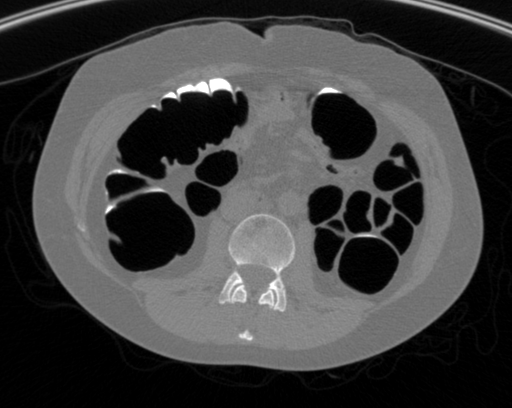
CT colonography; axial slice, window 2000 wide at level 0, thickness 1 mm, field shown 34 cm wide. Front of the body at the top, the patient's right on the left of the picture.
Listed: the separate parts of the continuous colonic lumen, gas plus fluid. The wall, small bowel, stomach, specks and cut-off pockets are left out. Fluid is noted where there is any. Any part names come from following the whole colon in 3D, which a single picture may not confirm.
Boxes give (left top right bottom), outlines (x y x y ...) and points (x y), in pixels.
Position: prone, as the fluid layers on the front side.
Level: about 5 cm above the iliac crests. Colon lumen: 5 pieces.
1. Upper cecum or lowest ascending colon, on the patient's right: outline (115 169 123 170 125 175 141 179 144 183 137 188 111 197 106 182 108 177 110 176 110 172); 1.5 cm wide; fluid fills about 10%, tagged bright, near 450 HU, up to 5 mm deep, fluid at (110 169 124 175).
2. Ascending colon, on the patient's right: (106 188 193 270); 4.3 cm wide; under 5% fluid, tagged bright, near 420 HU, up to 4 mm deep, fluid at (148 188 163 193).
3. Transverse colon, on the patient's right: outline (212 78 226 80 234 90 239 88 246 101 242 123 235 124 217 144 207 141 204 148 198 146 191 163 181 163 176 157 171 163 165 155 161 156 162 177 152 177 122 162 118 142 141 115 148 109 162 111 165 94); 4.0 cm wide; about 10% fluid, tagged bright, near 1320 HU, fluid at outline (212 78 222 78 226 80 234 90 236 88 238 90 235 90 230 94 229 92 222 91 221 89 220 91 216 90 212 93 208 93 207 95 205 95 203 92 196 91 193 93 192 91 191 93 183 94 179 102 175 99 170 98 163 99 163 96 165 94 173 92 179 87 188 84 194 85 201 81 208 81).
4. Transverse colon, on the patient's left: (312 87 375 158); 3.4 cm wide; 5% of it is fluid, tagged bright, near 1160 HU, up to 7 mm deep, fluid at (319 87 340 96).
5. Descending colon, on the patient's left: (339 238 397 292); 3.5 cm wide; gas-filled; some tagged residue lies along the wall.
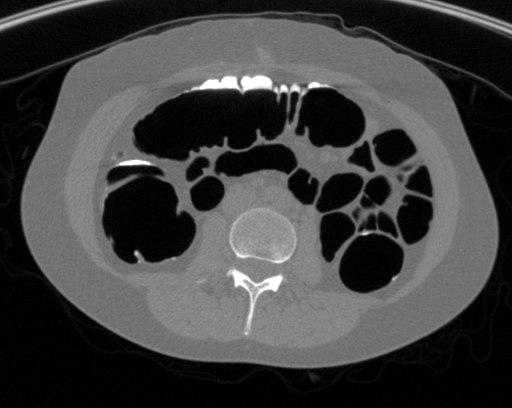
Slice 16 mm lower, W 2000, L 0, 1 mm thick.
The open lumen of the colon shows in 5 places.
1. Ascending colon near the cecum, on the patient's right: (103 160 194 262); 4.5 cm wide; a little fluid, contrast-tagged, about 1260 HU, up to 5 mm deep, fluid at (117 160 151 167).
2. Transverse colon, on the patient's right: outline (243 76 251 76 254 85 265 85 269 78 277 87 277 104 282 97 280 86 287 87 284 122 274 137 267 138 257 127 255 139 248 146 234 148 224 135 221 145 204 144 197 151 191 148 183 159 158 156 137 146 134 128 160 105 207 80 215 79 218 85 236 85); 3.8 cm wide; about 10% fluid, contrast-tagged, about 1060 HU, fluid at (188 76 277 94) and (280 84 287 94).
3. Transverse colon, near the midline: (289 84 299 120); 0.6 cm wide; 40% of it is fluid, contrast-tagged, about 710 HU, up to 7 mm deep, fluid at (290 84 299 93).
4. Transverse colon, on the patient's left: (296 82 363 146); 3.3 cm wide; 5% of it is fluid, tagged (560 HU), fluid at (302 82 329 97).
5. Descending colon, on the patient's left: (340 234 402 291); 3.4 cm wide.
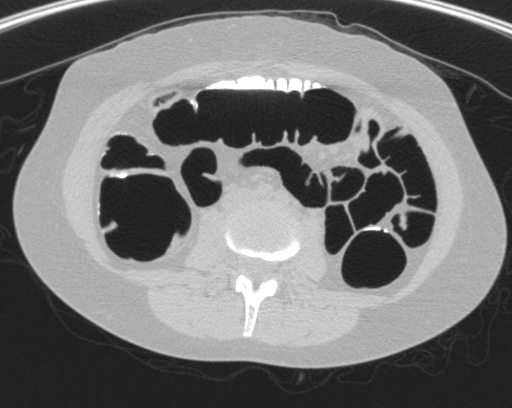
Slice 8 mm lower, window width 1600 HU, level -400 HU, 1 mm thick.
4 separate pieces of colon lumen.
1. Upper cecum or lowest ascending colon, on the patient's right: (100 173 190 260); 4.4 cm wide; under 5% fluid, tagged (1230 HU), up to 5 mm deep, fluid at (117 173 125 179).
2. Cecum near the ascending colon, on the patient's right: outline (117 136 132 138 146 150 145 156 157 156 163 162 162 168 140 165 104 167 102 160 111 148 109 142); 1.9 cm wide.
3. Transverse colon, across the midline: (153 77 354 147); 3.9 cm wide; about 10% fluid, tagged bright, near 1040 HU, up to 11 mm deep, fluid at (206 77 324 93).
4. Descending colon, on the patient's left: (342 231 405 287); 3.6 cm wide; gas-filled; some tagged residue lies along the wall.